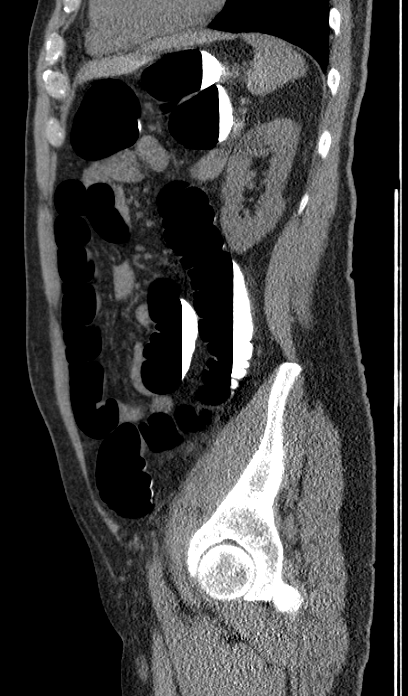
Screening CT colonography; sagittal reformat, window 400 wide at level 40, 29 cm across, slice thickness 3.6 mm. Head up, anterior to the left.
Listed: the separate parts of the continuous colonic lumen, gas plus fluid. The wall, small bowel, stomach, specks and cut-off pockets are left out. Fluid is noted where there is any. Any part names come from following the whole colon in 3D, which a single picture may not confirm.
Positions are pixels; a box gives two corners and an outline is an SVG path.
Patient supine (lying on the back): fluid settles along the back wall.
The plane lies 7 cm left of the midline. Colon lumen: 6 pieces.
Loop of colon at x1=73 y1=81 x2=138 y2=158: 4.0 cm wide. Loop of colon at x1=97 y1=424 x2=149 y2=515: 3.1 cm wide. Loop of colon at x1=141 y1=415 x2=175 y2=447: 1.6 cm wide. Loop of colon at outline M201 51L219 64L220 74L212 84L219 85L227 96L232 117L226 136L207 147L192 146L177 138L170 122L182 105L213 85L162 99L152 94L143 80L151 66L195 57Z: 3.5 cm wide, about 30% fluid, contrast-tagged, about 840 HU, fluid at outline M201 51L215 58L219 64L220 74L212 84L222 88L231 107L232 123L220 141H216L215 137L218 132L213 133L216 130L211 128L216 87L211 84L198 89L200 84L196 73L200 58L196 55Z. Loop of colon at x1=143 y1=284 x2=196 y2=392: 2.9 cm wide, 25% of it is fluid, contrast-tagged, about 1060 HU, up to 14 mm deep, fluid at x1=178 y1=299 x2=196 y2=375. Loop of colon at outline M173 186H182L177 192L190 188L202 192L212 213L209 223L221 241L217 252L227 254L238 267L248 300L252 326L250 356L245 360L244 374L235 377V385L227 386L221 397H213L207 391V375L213 372L211 361L219 364L220 359L210 350L212 341L202 336L200 322L206 318L199 315L195 306V293L202 290L194 288L190 274L196 265L186 266L182 262L186 256L176 252L166 240L168 227L160 208L161 198Z: 3.4 cm wide, about 25% fluid, tagged bright, near 960 HU, up to 19 mm deep, fluid at x1=226 y1=261 x2=252 y2=387.